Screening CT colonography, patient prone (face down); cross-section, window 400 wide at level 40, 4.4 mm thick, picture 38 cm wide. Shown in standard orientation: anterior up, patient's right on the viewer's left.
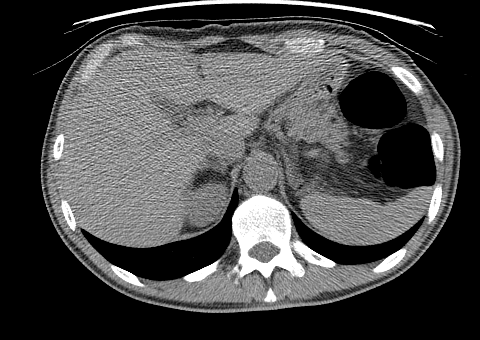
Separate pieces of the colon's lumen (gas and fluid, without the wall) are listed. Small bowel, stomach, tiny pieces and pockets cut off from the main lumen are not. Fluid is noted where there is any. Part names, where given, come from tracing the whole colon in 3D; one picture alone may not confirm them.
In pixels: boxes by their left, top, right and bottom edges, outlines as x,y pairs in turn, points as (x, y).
Level: about 18 cm above the iliac crests. Colon lumen: 3 pieces.
1. Transverse colon, on the patient's left: (l=341, t=72, r=405, b=126); 4.1 cm wide.
2. Descending colon near the left colic (splenic) flexure, on the patient's left: (l=378, t=126, r=434, b=185); 3.4 cm wide; gas-filled; some tagged residue lies along the wall.
3. Left colic (splenic) flexure, on the patient's left: (l=382, t=166, r=392, b=182); 0.5 cm wide.